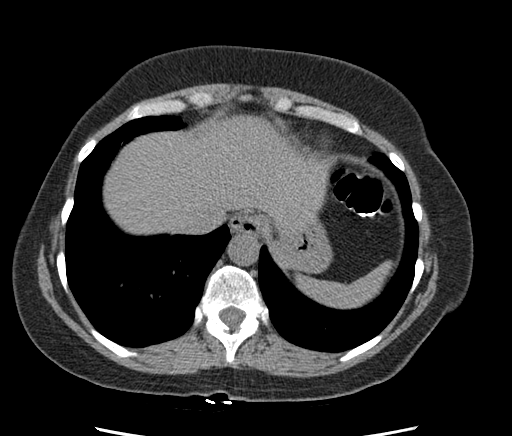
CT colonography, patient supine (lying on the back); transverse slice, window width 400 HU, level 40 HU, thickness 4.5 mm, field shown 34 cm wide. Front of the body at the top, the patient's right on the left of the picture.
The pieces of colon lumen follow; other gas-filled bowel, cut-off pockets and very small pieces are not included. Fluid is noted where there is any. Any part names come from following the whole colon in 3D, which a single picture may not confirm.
Boxes give (left top right bottom), outlines (x y x y ...) and points (x y), in pixels.
Height: about 17 cm above the iliac crests. The open lumen of the colon shows in 2 places.
1. Splenic flexure, on the patient's left: (335 177 356 198); 0.9 cm wide.
2. Splenic flexure, on the patient's left: (347 181 380 216); 1.8 cm wide; about 10% fluid, contrast-tagged, about 710 HU, up to 4 mm deep, fluid at (359 211 375 216).